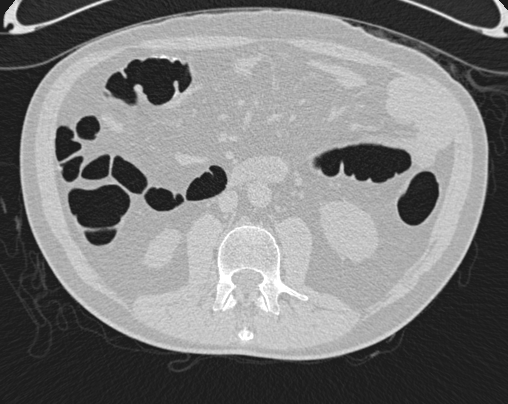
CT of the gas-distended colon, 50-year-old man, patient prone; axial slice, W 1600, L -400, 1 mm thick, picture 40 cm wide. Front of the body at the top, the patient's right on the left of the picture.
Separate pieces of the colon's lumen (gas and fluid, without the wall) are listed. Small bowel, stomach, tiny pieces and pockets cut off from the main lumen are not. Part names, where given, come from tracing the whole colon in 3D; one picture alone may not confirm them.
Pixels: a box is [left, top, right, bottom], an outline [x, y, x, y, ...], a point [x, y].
Level: about 8 cm above the top of the iliac crests. The open lumen of the colon shows in 5 places.
1. Ascending colon, on the patient's right: [69, 185, 129, 227]; 3.0 cm wide; gas-filled, no fluid.
2. Ascending colon, on the patient's right: [86, 230, 115, 244]; 1.1 cm wide; no fluid.
3. Transverse colon, on the patient's right: outline [162, 55, 176, 58, 183, 66, 186, 65, 190, 77, 188, 85, 182, 91, 177, 79, 172, 82, 173, 93, 168, 100, 158, 104, 151, 102, 140, 83, 132, 86, 134, 102, 127, 102, 115, 96, 106, 87, 110, 77, 118, 72, 126, 79, 127, 74, 124, 70, 132, 61, 143, 62, 152, 58, 157, 60]; 2.6 cm wide; no fluid.
4. Sigmoid colon, on the patient's left: [316, 145, 410, 181]; 2.6 cm wide; gas only.
5. Descending colon, on the patient's left: [398, 172, 437, 224]; 2.4 cm wide; gas only.